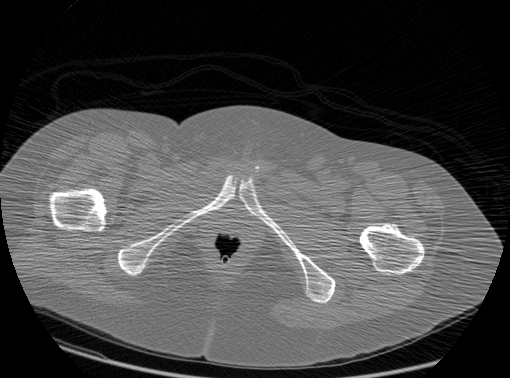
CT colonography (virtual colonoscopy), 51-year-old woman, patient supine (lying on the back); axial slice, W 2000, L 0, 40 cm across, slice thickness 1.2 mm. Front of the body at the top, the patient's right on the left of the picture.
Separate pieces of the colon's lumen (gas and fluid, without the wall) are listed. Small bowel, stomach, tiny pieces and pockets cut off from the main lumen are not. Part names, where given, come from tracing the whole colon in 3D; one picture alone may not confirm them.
Positions are pixels; a box gives two corners and an outline is an SVG path.
Level: about 19 cm below the iliac crests. Colon lumen: one piece.
1. Rectum: outline M220 236L223 239L226 238L229 240H233V238H235L237 240L232 242L239 243L234 249L235 251L229 253V256L228 254H221L220 249L216 246V242L218 241L216 240Z; 1.1 cm wide; gas only.